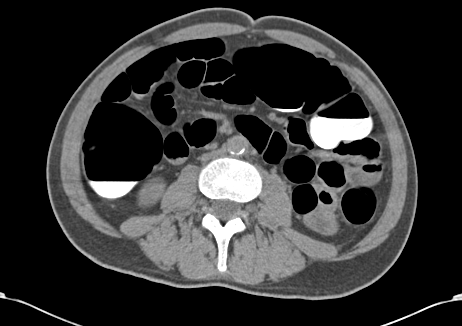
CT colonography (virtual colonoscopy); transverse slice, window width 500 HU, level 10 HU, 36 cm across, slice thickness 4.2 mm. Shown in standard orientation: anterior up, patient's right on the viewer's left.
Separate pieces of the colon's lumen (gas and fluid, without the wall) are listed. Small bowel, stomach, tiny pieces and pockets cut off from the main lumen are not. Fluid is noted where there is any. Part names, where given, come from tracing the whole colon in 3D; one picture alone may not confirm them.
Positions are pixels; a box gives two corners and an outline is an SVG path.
Patient supine: fluid settles along the back wall.
Height: about 3 cm above the top of the iliac crests. 4 separate pieces of colon lumen.
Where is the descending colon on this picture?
On the patient's left, x1=343 y1=190 x2=374 y2=222, 2.1 cm wide.
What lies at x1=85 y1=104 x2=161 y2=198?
Cecum near the ascending colon, 4.4 cm wide, 15% of it is fluid, tagged (400 HU), up to 16 mm deep, fluid at x1=89 y1=178 x2=138 y2=198.
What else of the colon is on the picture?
Transverse colon, on the patient's left, x1=236 y1=45 x2=348 y2=111, 4.8 cm wide, a little fluid, fluid at x1=291 y1=100 x2=306 y2=111.
Transverse colon, on the patient's left, outline M351 94L359 98L367 113L369 131L360 139H343L332 148L325 149L312 136L311 122Z, 3.0 cm wide, 70% of it is fluid, tagged (670 HU), up to 27 mm deep, fluid at x1=311 y1=115 x2=369 y2=149.